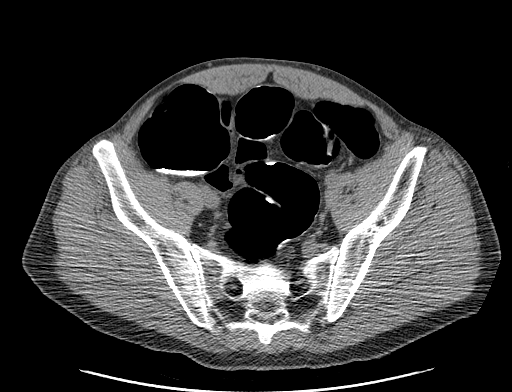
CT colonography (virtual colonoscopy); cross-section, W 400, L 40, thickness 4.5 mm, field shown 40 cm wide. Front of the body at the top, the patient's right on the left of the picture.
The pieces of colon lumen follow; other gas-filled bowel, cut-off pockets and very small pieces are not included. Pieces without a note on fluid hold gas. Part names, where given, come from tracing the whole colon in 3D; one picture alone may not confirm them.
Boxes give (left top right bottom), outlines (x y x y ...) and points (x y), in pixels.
The fluid lies against the back wall of the bowel, so the patient is supine.
Level: about 9 cm below the top of the iliac crests. The open lumen of the colon shows in 5 places.
1. Cecum, on the patient's right: (139 85 228 175); 5.3 cm wide; 5% of it is fluid, tagged bright, near 640 HU, up to 7 mm deep, fluid at (156 167 204 175).
2. Sigmoid colon near the rectum, near the midline: (229 163 318 253); 3.7 cm wide; gas, with bright residue at its wall.
3. Sigmoid colon, near the midline: (236 87 292 137); 3.3 cm wide.
4. Sigmoid colon, on the patient's left: outline (302 111 308 112 320 125 324 154 318 163 310 159 298 141 296 144 299 152 294 150 292 152 293 157 286 153 283 147 282 143 285 132 290 129 297 118 297 114); 2.1 cm wide; gas-filled; some tagged residue lies along the wall.
5. Sigmoid colon near the descending colon, on the patient's left: outline (322 103 366 113 377 135 377 146 374 152 366 157 357 154 330 125 335 118 334 114 328 122 318 116 316 110); 2.6 cm wide.